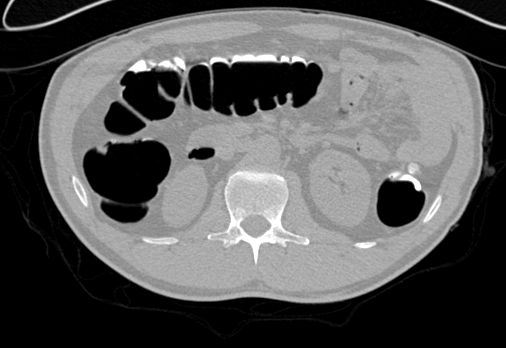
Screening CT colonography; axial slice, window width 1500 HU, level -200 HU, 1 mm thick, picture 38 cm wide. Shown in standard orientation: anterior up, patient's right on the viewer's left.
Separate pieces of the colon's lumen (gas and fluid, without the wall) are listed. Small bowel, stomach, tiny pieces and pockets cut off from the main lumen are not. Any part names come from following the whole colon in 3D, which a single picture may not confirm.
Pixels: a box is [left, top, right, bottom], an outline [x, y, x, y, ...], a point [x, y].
The fluid lies against the anterior wall of the bowel, so the patient is prone (lying on the front).
Height: about 10 cm above the iliac crests. The open lumen of the colon shows in 5 places.
| Part | Side | Place | Width | Content |
| --- | --- | --- | --- | --- |
| ascending colon | on the patient's right | [84, 141, 169, 221] | 4.4 cm | filled with gas |
| transverse colon | on the patient's right | outline [114, 102, 117, 102, 129, 111, 139, 119, 144, 124, 144, 126, 126, 134, 110, 131, 105, 125, 105, 117, 112, 103] | 1.9 cm | filled with gas |
| transverse colon | on the patient's right | [121, 57, 184, 119] | 2.4 cm | fluid fills about 20%, contrast-tagged, about 650 HU, up to 13 mm deep, fluid at [129, 57, 184, 74] |
| transverse colon | across the midline | [189, 54, 321, 115] | 3.5 cm | 15% of it is fluid, contrast-tagged, about 620 HU, fluid at [202, 54, 311, 68] |
| descending colon | on the patient's left | [377, 172, 424, 226] | 3.4 cm | fluid fills about 15%, tagged (720 HU), fluid at [387, 172, 421, 191] |